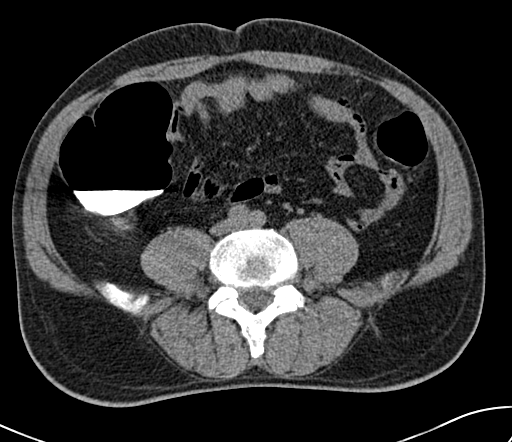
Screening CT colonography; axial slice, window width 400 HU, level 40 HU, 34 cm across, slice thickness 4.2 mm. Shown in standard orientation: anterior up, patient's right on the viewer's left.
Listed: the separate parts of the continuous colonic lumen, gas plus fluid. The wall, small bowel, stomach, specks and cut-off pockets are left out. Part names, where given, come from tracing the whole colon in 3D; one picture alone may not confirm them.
Pixels: a box is [left, top, right, bottom], an outline [x, y, x, y, ...], a point [x, y].
The fluid lies against the back wall of the bowel, so the patient is supine (face up).
Level: at the iliac crests. Colon lumen: 2 pieces.
Cecum near the ascending colon, on the patient's right, at [60, 83, 170, 214]: 5.6 cm wide, fluid fills about 15%, tagged bright, near 1310 HU, up to 18 mm deep, fluid at [76, 188, 162, 214]. Descending colon near the sigmoid colon, on the patient's left, at [378, 113, 425, 164]: 2.8 cm wide, filled with gas.